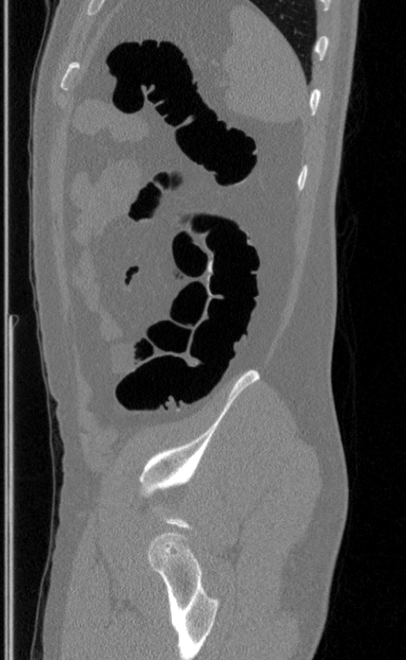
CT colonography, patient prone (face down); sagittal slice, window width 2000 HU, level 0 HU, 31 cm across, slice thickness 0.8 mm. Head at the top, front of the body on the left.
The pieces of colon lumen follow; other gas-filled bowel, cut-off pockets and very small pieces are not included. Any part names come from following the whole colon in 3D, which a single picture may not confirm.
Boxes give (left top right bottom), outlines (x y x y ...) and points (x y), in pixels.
The plane lies 10 cm left of the midline. 2 separate pieces of colon lumen.
| Part | Place | Width | Content |
| --- | --- | --- | --- |
| descending colon running into the splenic flexure | outline (147 40 155 41 157 48 162 41 169 42 181 52 191 84 216 120 224 123 226 131 234 128 252 139 251 154 255 161 237 182 220 184 215 170 207 169 182 150 177 131 195 117 190 114 174 125 167 122 169 115 160 114 156 108 165 100 153 102 148 98 156 87 153 83 148 88 143 83 139 86 143 100 138 109 124 111 115 104 113 95 118 79 107 59 125 42 140 47) | 3.4 cm | filled with gas |
| descending colon near the sigmoid colon | outline (201 215 232 222 244 233 245 243 255 250 258 265 249 273 255 275 257 293 252 297 254 306 245 333 232 343 233 356 205 395 190 402 177 402 170 394 155 408 129 409 118 399 116 390 142 365 166 355 182 359 188 367 204 363 190 352 194 334 209 318 211 300 225 296 212 293 210 288 215 251 206 240 211 230 193 227 193 220) | 3.1 cm | gas, with bright residue at its wall |